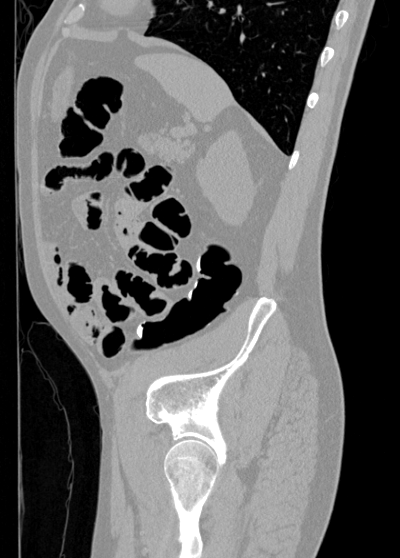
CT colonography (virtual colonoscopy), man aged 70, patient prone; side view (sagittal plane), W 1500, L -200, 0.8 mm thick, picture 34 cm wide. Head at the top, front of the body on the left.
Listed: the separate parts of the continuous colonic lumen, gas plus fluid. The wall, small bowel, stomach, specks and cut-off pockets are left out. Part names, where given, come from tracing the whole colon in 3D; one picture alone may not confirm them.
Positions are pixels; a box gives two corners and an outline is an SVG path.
The plane lies 8 cm left of the midline. Colon lumen: 3 pieces.
1. Transverse colon near the splenic flexure: outline M70 108L81 117L83 123L90 130L96 131L101 134L102 137L101 141L84 155H63L59 146L65 138L62 125L63 120L68 115L67 111Z; 2.5 cm wide; gas only.
2. Splenic flexure: x1=76 y1=77 x2=121 y2=128; 2.3 cm wide; no fluid.
3. Descending colon near the sigmoid colon: outline M210 246L224 249L229 257L223 264L240 271L239 285L222 304L224 310L202 328L178 339L152 348H136L134 342L143 337L142 325L164 320L176 303L184 298L192 299L201 278H212L196 267L198 258Z; 2.8 cm wide; a little fluid, tagged (760 HU), up to 5 mm deep, fluid at x1=196 y1=257 x2=201 y2=270.